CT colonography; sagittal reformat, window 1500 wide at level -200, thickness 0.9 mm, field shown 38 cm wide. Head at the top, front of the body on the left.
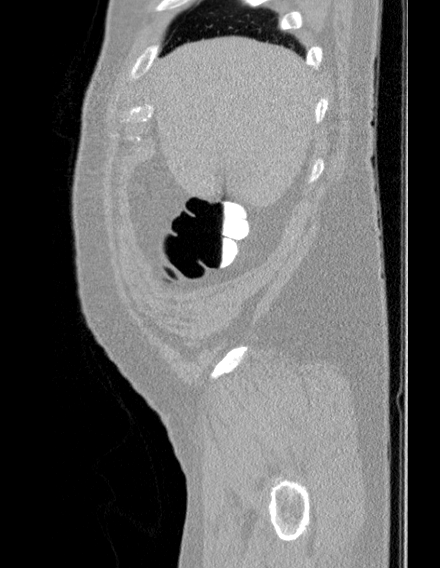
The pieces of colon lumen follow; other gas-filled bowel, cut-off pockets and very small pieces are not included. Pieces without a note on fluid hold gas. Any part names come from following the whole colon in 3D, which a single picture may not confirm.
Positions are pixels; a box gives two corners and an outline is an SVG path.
Position: supine (face up), as the fluid layers on the back side.
The plane lies 16 cm right of the midline. Colon lumen: one piece.
Colonic loop at x1=166 y1=197 x2=248 y2=277: 4.1 cm wide, fluid fills about 30%, tagged (910 HU), up to 27 mm deep, fluid at x1=218 y1=204 x2=248 y2=266.